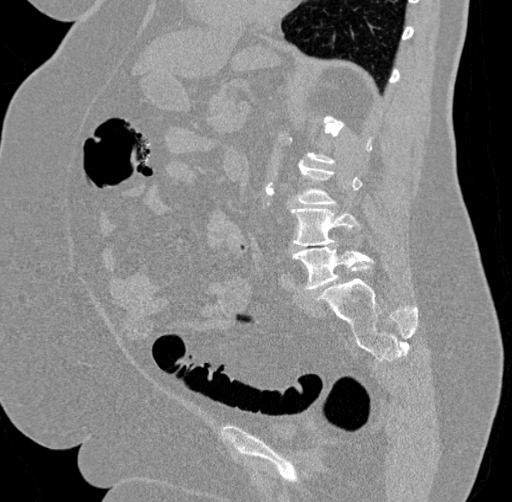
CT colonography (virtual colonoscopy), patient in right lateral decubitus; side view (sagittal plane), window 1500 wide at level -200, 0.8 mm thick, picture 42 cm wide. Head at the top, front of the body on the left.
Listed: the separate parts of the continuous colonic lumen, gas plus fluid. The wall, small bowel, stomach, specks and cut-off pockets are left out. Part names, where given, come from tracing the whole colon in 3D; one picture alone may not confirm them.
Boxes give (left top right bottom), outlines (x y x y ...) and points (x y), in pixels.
The plane lies 2 cm left of the midline. Colon lumen: 5 pieces.
1. Transverse colon: (84 118 140 186); 3.4 cm wide; filled with gas.
2. Transverse colon: (138 165 151 175); 0.7 cm wide; no fluid.
3. Sigmoid colon: (153 335 184 372); 2.2 cm wide; filled with gas.
4. Sigmoid colon: outline (205 363 209 365 206 368 208 381 213 379 213 373 222 365 219 372 226 375 230 383 235 380 261 392 277 391 283 396 286 390 293 388 301 395 304 390 299 378 309 374 319 378 321 388 305 409 290 414 267 414 260 409 247 410 246 406 241 409 237 405 213 399 186 383 185 373 196 367 203 368); 1.9 cm wide; gas-filled, no fluid.
5. Rectum: (324 378 369 430); 3.4 cm wide; gas-filled, no fluid.